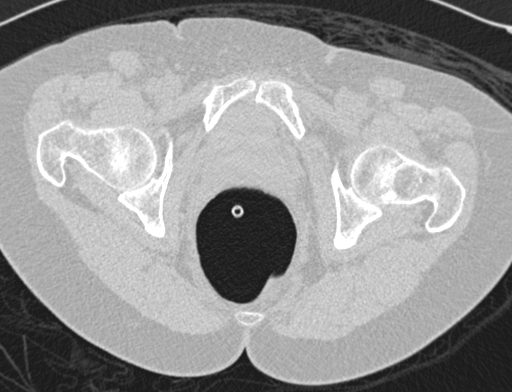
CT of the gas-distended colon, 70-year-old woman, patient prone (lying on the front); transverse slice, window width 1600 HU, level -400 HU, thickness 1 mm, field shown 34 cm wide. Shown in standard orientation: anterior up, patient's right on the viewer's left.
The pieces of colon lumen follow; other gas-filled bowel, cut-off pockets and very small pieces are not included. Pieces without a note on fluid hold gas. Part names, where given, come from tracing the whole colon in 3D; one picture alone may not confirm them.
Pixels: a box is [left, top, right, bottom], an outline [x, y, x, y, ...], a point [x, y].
The slice lies about 15 cm below the top of the iliac crests. Colon lumen: one piece.
Rectum, near the midline, at [197, 189, 295, 302]: 6.1 cm wide.